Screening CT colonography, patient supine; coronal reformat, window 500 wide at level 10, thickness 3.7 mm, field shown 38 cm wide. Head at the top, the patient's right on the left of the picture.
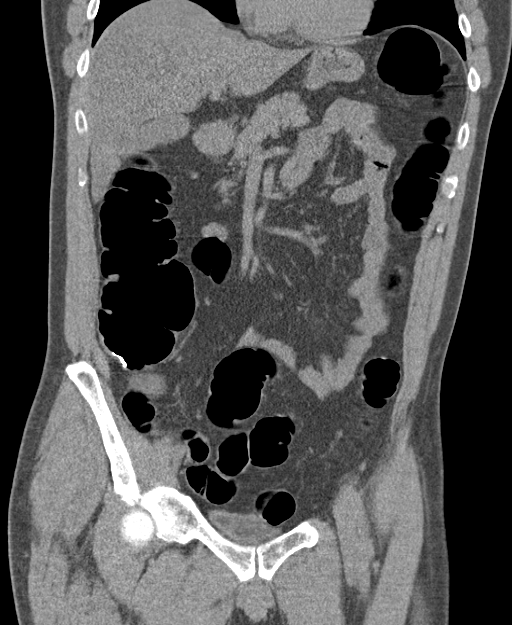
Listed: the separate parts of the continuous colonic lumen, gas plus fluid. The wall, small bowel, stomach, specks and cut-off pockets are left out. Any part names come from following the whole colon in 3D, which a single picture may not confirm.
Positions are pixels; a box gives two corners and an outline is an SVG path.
The open lumen of the colon shows in 8 places.
| Part | Side | Place | Width | Content |
| --- | --- | --- | --- | --- |
| stretch from the ascending colon to the cecum | on the patient's right | x1=100 y1=169 x2=193 y2=368 | 4.7 cm | gas-filled; some tagged residue lies along the wall |
| sigmoid colon | near the midline | x1=209 y1=350 x2=272 y2=424 | 3.5 cm | no fluid |
| sigmoid colon | near the midline | x1=251 y1=418 x2=291 y2=465 | 2.0 cm | filled with gas |
| sigmoid colon | near the midline | x1=264 y1=494 x2=293 y2=524 | 1.7 cm | gas-filled, no fluid |
| sigmoid colon near the descending colon | on the patient's left | x1=365 y1=360 x2=398 y2=405 | 2.0 cm | no fluid |
| splenic flexure | on the patient's left | x1=379 y1=29 x2=440 y2=93 | 3.8 cm | gas only |
| descending colon | on the patient's left | outline M428 147L442 148L446 153L445 163L440 170L431 169L436 177L423 176L436 183L433 197L429 202L431 206L426 215L415 217L418 223L408 224L395 210L396 186L415 154Z | 2.7 cm | gas-filled, no fluid |
| descending colon | on the patient's left | x1=430 y1=123 x2=446 y2=135 | 0.8 cm | gas only |